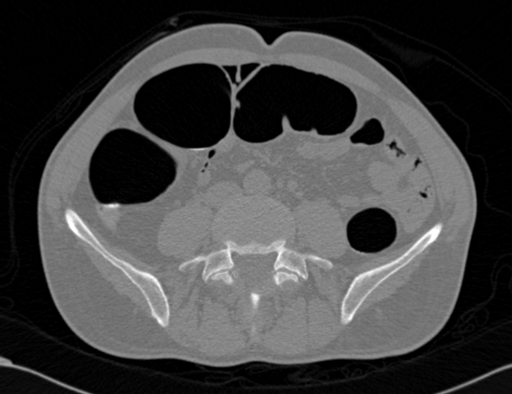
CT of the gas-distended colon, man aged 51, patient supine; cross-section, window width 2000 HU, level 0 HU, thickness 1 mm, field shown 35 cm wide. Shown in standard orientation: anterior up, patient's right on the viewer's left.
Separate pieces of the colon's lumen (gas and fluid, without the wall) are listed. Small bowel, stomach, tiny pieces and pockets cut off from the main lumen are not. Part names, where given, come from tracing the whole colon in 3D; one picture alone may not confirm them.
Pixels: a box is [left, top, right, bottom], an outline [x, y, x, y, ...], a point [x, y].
The slice lies about 2 cm below the iliac crests. The open lumen of the colon shows in 4 places.
Cecum, on the patient's right, at [90, 129, 174, 208]: 4.8 cm wide, a little fluid, tagged (400 HU), up to 5 mm deep, fluid at [101, 202, 119, 208]. Ascending colon, on the patient's right, at [134, 64, 230, 147]: 5.5 cm wide, gas-filled, no fluid. Sigmoid colon, near the midline, at [234, 65, 355, 141]: 3.7 cm wide, gas only. Sigmoid-descending junction, on the patient's left, at [347, 208, 395, 251]: 2.9 cm wide, filled with gas.